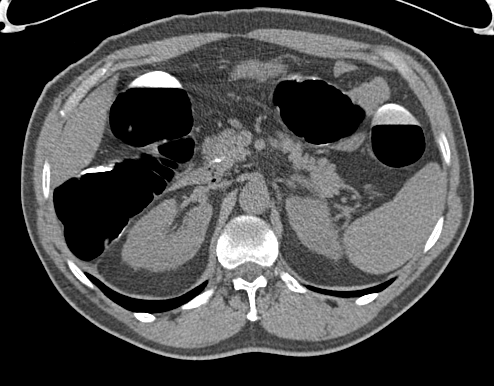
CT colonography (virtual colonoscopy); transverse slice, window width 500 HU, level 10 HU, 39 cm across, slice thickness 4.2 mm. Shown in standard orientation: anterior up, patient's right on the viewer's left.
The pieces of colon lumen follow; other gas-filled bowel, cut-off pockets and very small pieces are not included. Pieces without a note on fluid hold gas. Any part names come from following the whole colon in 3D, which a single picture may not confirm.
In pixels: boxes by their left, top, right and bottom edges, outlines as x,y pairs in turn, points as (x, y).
Patient prone: fluid settles along the front wall.
The slice lies about 14 cm above the iliac crests. 6 separate pieces of colon lumen.
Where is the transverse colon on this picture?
On the patient's right, (l=111, t=72, r=191, b=145), 4.7 cm wide, 15% of it is fluid, tagged bright, near 790 HU, up to 13 mm deep, fluid at (l=131, t=72, r=179, b=88); on the patient's right, (l=159, t=140, r=192, b=161), 1.5 cm wide; on the patient's left, (l=276, t=81, r=362, b=143), 4.1 cm wide.
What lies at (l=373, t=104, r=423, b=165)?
Descending colon, 3.8 cm wide, 30% of it is fluid, near 150 HU, up to 17 mm deep, fluid at (l=373, t=104, r=418, b=125).
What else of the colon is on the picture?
Hepatic flexure, on the patient's right, outline (127,162,137,163,161,179,163,188,160,192,151,188,151,199,139,211,127,214,120,231,100,239,102,249,98,254,90,258,78,256,69,246,65,224,57,213,55,191,72,179,81,182,87,170,103,167,109,172), 4.7 cm wide, a little fluid, contrast-tagged, about 950 HU, up to 5 mm deep, fluid at (l=86, t=167, r=108, b=173).
Hepatic flexure, on the patient's right, (l=145, t=159, r=171, b=179), 0.7 cm wide.